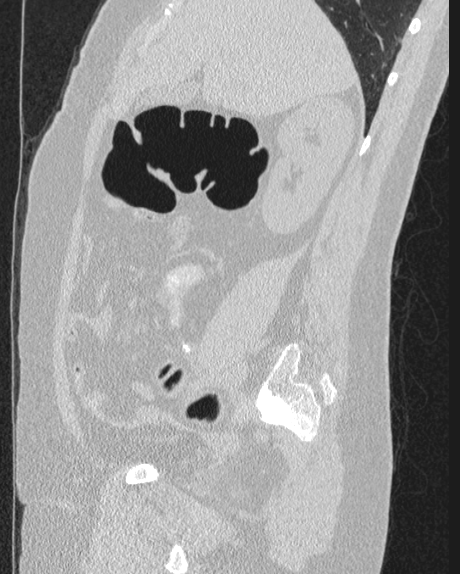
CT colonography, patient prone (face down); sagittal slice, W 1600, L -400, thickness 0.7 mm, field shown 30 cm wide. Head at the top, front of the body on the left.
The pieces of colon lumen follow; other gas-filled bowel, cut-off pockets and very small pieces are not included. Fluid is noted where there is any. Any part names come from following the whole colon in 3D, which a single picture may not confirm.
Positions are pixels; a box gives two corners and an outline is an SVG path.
The plane lies 5 cm right of the midline. 2 separate pieces of colon lumen.
Transverse colon running into the right colic (hepatic) flexure at x1=102 y1=106 x2=267 y2=212: 3.1 cm wide. Sigmoid colon at x1=187 y1=396 x2=216 y2=418: 1.2 cm wide.